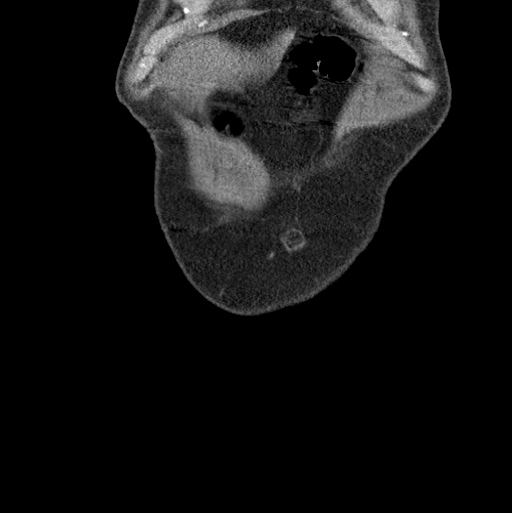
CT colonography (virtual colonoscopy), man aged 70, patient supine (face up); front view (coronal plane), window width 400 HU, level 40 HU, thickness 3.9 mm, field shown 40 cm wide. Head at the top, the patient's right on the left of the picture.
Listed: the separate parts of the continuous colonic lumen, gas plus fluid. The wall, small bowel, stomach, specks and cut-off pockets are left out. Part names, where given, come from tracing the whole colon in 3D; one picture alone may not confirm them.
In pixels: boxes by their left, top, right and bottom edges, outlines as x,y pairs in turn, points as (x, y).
One piece of colon lumen.
Transverse colon, on the patient's left, at outline (320,39,336,42,351,54,351,66,345,77,332,78,329,76,330,72,328,70,323,74,320,70,323,60,319,55,317,59,314,59,315,67,309,67,308,70,295,58,295,55,301,48,305,46,313,47): 2.1 cm wide, gas only.